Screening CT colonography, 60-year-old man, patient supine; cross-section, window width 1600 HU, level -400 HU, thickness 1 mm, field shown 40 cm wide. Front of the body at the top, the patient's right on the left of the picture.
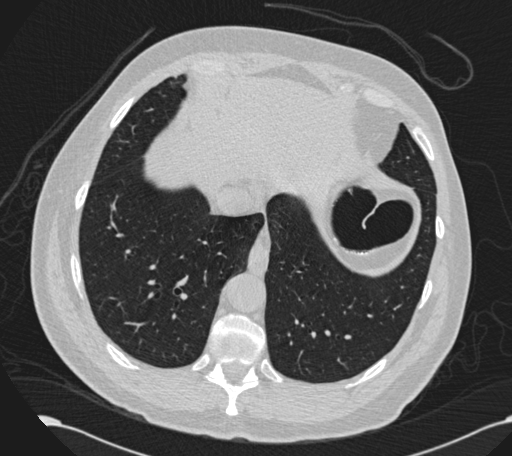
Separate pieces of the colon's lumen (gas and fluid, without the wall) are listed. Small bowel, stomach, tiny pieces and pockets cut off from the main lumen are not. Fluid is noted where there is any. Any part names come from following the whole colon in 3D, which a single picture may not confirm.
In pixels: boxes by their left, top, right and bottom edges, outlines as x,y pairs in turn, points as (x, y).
Level: about 19 cm above the top of the iliac crests. Colon lumen: one piece.
1. Colonic loop, on the patient's left: (l=332, t=187, r=412, b=249); 2.9 cm wide.